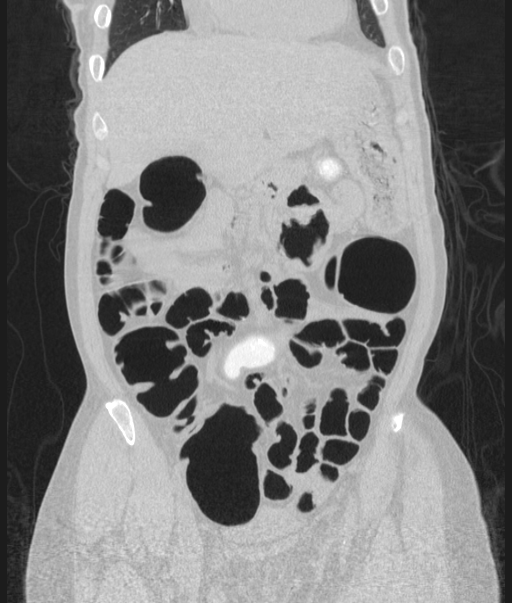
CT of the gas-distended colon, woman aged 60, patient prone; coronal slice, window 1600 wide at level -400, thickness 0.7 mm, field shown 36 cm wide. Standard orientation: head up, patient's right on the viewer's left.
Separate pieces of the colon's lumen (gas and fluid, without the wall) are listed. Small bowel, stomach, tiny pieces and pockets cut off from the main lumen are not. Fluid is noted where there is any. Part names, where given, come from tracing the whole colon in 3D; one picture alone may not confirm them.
Boxes give (left top right bottom), outlines (x y x y ...) and points (x y), in pixels.
The open lumen of the colon shows in 8 places.
1. Colonic loop, on the patient's right: outline (157 327 168 329 177 337 164 341 169 350 178 346 185 349 183 361 169 373 168 379 176 379 189 366 196 370 196 386 166 415 151 412 137 397 152 388 155 382 129 382 122 371 124 362 116 361 118 352 115 348 126 334); 3.2 cm wide.
2. Colonic loop, on the patient's right: (140 157 204 230); 3.6 cm wide.
3. Colonic loop, on the patient's right: (178 398 194 423); 0.6 cm wide.
4. Colonic loop, near the midline: (181 405 258 525); 4.9 cm wide.
5. Colonic loop, near the midline: outline (251 337 263 337 270 340 275 347 273 359 254 366 241 366 236 376 227 376 224 371 227 356 233 348); 1.9 cm wide; fluid-filled, almost no gas, contrast-tagged, about 330 HU.
6. Colonic loop, on the patient's left: (315 158 340 179); 1.4 cm wide; filled with fluid, tagged bright, near 290 HU.
7. Colonic loop, on the patient's left: (326 258 335 286); 0.7 cm wide.
8. Colonic loop, on the patient's left: (338 238 414 312); 5.0 cm wide.